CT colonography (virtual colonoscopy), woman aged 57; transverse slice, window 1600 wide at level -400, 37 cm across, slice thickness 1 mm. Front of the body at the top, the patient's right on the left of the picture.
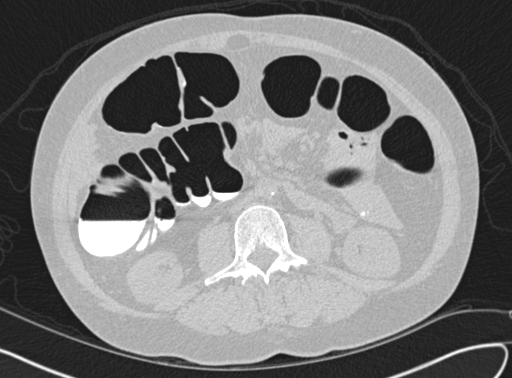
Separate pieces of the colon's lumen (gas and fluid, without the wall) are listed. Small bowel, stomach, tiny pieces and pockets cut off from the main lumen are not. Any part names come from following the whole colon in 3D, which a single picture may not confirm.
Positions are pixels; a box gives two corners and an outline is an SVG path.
Position: supine (lying on the back), as the fluid layers on the posterior side.
The slice lies about 4 cm above the iliac crests. Colon lumen: 13 pieces.
1. Ascending colon, on the patient's right: x1=80 y1=184 x2=149 y2=255; 4.2 cm wide; fluid fills about 55%, tagged bright, near 840 HU, up to 28 mm deep, fluid at x1=80 y1=217 x2=145 y2=255.
2. Transverse colon, on the patient's right: x1=102 y1=56 x2=180 y2=132; 4.0 cm wide; gas-filled, no fluid.
3. Upper cecum or lowest ascending colon, on the patient's right: x1=102 y1=165 x2=122 y2=176; 0.8 cm wide; gas-filled, no fluid.
4. Upper cecum or lowest ascending colon, on the patient's right: outline M128 153L136 155L151 178L149 181L129 172L119 163L120 158Z; 1.3 cm wide; no fluid.
5. Cecum near the ascending colon, on the patient's right: outline M204 123L217 125L223 143L222 158L239 173L242 182L236 195L222 200L213 196L206 174L209 203L201 206L193 201L192 189L186 185L184 191L188 200L181 201V205L173 194L171 182L161 180L140 152L155 150L169 180L176 168L166 161L159 149L161 140L170 138L189 162L173 134L182 128L187 132L191 125Z; 2.8 cm wide; 5% of it is fluid, contrast-tagged, about 870 HU, up to 10 mm deep, fluid at x1=212 y1=190 x2=237 y2=200 and x1=191 y1=193 x2=209 y2=206.
6. Ascending colon, on the patient's right: x1=155 y1=198 x2=174 y2=230; 1.3 cm wide; about 40% fluid, contrast-tagged, about 740 HU, up to 11 mm deep, fluid at x1=155 y1=216 x2=173 y2=230.
7. Transverse colon, on the patient's right: x1=175 y1=52 x2=238 y2=118; 3.1 cm wide; gas only.
8. Cecum, near the midline: x1=222 y1=123 x2=235 y2=147; 0.7 cm wide; gas-filled, no fluid.
9. Transverse colon, near the midline: x1=262 y1=56 x2=320 y2=116; 3.6 cm wide; gas only.
10. Transverse colon, on the patient's left: x1=318 y1=78 x2=338 y2=108; 1.3 cm wide; gas-filled, no fluid.
11. Sigmoid colon, on the patient's left: x1=330 y1=171 x2=356 y2=185; 0.8 cm wide; filled with gas.
12. Transverse colon, on the patient's left: x1=338 y1=76 x2=389 y2=131; 3.4 cm wide; filled with gas.
13. Descending colon, on the patient's left: x1=381 y1=116 x2=433 y2=172; 3.1 cm wide; gas only.